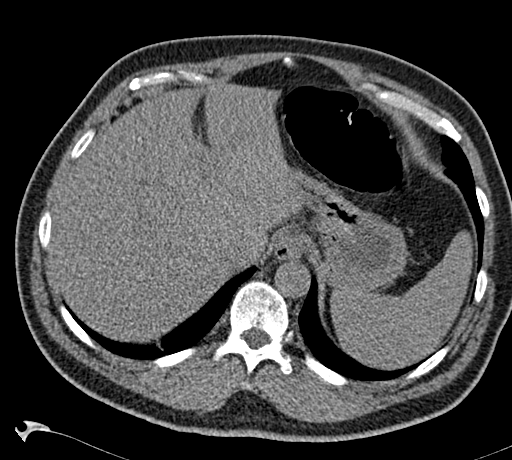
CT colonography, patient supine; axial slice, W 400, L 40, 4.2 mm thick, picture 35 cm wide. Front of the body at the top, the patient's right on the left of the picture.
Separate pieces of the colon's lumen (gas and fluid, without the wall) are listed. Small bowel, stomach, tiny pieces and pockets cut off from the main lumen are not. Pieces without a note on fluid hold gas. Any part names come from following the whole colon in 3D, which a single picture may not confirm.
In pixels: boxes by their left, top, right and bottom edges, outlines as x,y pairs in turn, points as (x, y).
The slice lies about 18 cm above the iliac crests. One piece of colon lumen.
| Part | Side | Place | Width |
| --- | --- | --- | --- |
| left colic (splenic) flexure running into the transverse colon | on the patient's left | (l=286, t=89, r=398, b=190) | 4.2 cm |